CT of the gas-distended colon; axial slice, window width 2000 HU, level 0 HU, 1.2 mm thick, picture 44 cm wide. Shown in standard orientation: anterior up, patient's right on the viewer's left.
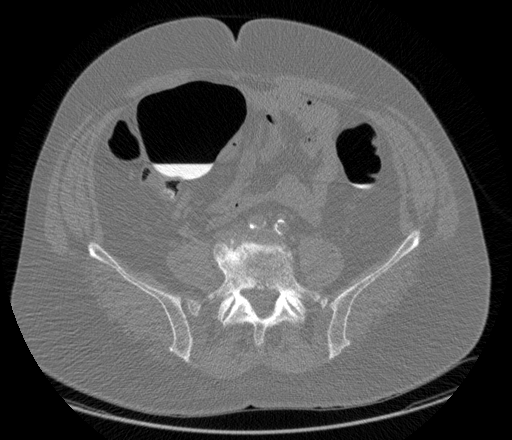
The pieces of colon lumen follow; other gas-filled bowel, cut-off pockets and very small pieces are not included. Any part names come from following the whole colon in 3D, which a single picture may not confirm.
Positions are pixels; a box gives two corners and an outline is an SVG path.
Position: supine (lying on the back), as the fluid layers on the posterior side.
Height: about 3 cm below the top of the iliac crests. Colon lumen: 3 pieces.
1. Loop of colon, on the patient's right: outline M119 121L124 122L130 134L137 142L139 153L137 156L132 158L131 157L130 159L122 158L119 155L117 156L109 145V140L112 138L115 127Z; 2.1 cm wide; gas-filled, no fluid.
2. Loop of colon, on the patient's right: x1=137 y1=81 x2=245 y2=179; 7.1 cm wide; about 10% fluid, contrast-tagged, about 900 HU, up to 16 mm deep, fluid at x1=154 y1=161 x2=211 y2=179.
3. Loop of colon, on the patient's left: x1=336 y1=124 x2=380 y2=182; 2.9 cm wide; gas, with bright residue at its wall.